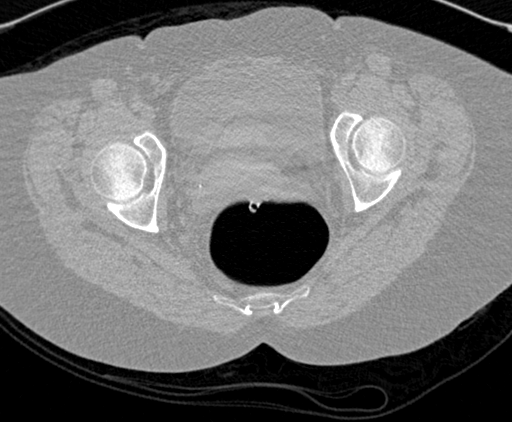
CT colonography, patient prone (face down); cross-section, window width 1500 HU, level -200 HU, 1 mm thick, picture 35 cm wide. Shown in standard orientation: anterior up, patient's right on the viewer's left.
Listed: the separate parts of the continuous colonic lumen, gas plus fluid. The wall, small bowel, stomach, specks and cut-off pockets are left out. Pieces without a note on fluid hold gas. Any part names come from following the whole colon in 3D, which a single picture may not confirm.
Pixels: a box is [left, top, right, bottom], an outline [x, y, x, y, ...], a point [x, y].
Level: about 12 cm below the top of the iliac crests. Colon lumen: one piece.
1. Rectum, across the midline: [210, 203, 328, 284]; 5.3 cm wide.